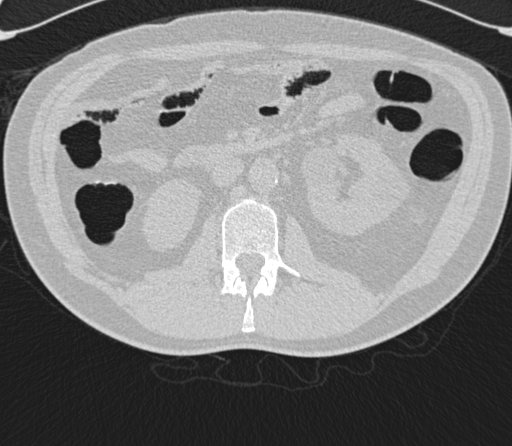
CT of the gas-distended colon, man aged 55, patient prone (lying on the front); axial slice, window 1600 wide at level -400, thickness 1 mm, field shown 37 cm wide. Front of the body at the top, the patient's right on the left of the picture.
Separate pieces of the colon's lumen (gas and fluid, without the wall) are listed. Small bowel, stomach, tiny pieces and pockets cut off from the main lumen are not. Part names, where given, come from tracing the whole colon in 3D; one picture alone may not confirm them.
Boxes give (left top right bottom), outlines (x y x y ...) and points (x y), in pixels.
Level: about 8 cm above the iliac crests. The open lumen of the colon shows in 4 places.
Ascending colon, on the patient's right, at (76 184 132 243): 3.3 cm wide, gas only. Transverse colon, on the patient's left, at (374 71 430 101): 2.0 cm wide, gas only. Transverse colon, on the patient's left, at (378 106 420 130): 1.7 cm wide, gas-filled, no fluid. Descending colon, on the patient's left, at (410 129 461 179): 3.1 cm wide, no fluid.